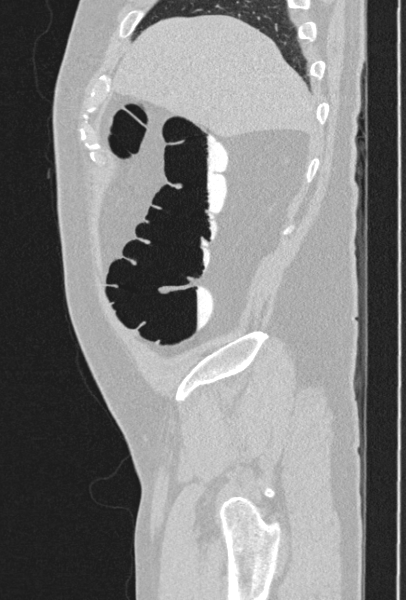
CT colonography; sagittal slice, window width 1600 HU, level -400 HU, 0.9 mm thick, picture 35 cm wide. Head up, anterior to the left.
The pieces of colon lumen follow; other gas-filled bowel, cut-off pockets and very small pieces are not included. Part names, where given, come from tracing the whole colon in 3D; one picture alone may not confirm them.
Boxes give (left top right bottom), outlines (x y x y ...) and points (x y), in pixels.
Position: supine, as the fluid layers on the posterior side.
The plane lies 13 cm right of the midline. Colon lumen: 3 pieces.
1. Stretch from the ascending colon to the cecum: outline (172 117 191 122 222 145 226 192 212 218 214 238 199 237 207 243 206 270 187 275 184 284 157 288 166 294 201 286 211 295 212 310 199 329 162 344 140 333 144 319 131 328 118 317 106 287 119 287 107 283 112 263 123 258 137 265 123 254 130 241 151 243 137 236 136 227 150 222 150 207 163 208 152 202 156 194 166 184 183 187 165 173 166 146 185 141 165 140 163 128); 4.6 cm wide; fluid fills about 15%, tagged bright, near 420 HU, up to 21 mm deep, fluid at (204 134 227 238), (200 240 209 271) and (195 287 212 329).
2. Hepatic flexure: (109 110 145 157); 2.6 cm wide; gas-filled, no fluid.
3. Hepatic flexure: (125 104 146 123); 0.8 cm wide; filled with gas.